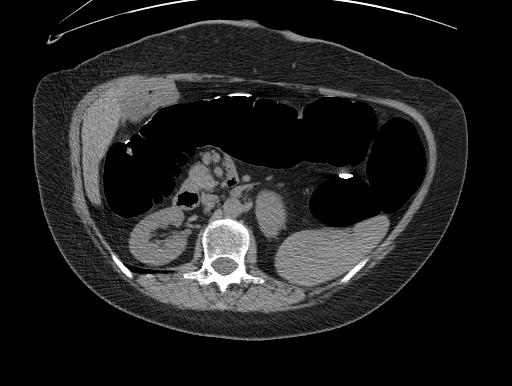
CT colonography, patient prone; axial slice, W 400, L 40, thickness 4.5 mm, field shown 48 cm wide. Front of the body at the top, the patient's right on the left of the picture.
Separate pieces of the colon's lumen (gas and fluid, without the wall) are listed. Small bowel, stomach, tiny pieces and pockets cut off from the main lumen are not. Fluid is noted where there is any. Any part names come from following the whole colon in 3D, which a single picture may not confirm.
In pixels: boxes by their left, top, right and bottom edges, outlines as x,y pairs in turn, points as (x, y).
Level: about 11 cm above the iliac crests. 3 separate pieces of colon lumen.
1. Loop of colon, across the midline: outline (238,92,250,94,252,108,268,100,295,111,301,130,305,108,321,99,346,100,355,111,357,104,365,105,374,117,373,131,359,159,351,161,349,155,340,165,308,159,301,150,295,163,277,167,243,160,209,142,191,154,182,149,186,158,173,162,179,169,169,172,173,185,167,194,160,189,157,201,151,192,150,206,138,213,111,207,104,178,113,146,122,144,131,158,133,137,147,141,141,130,160,111); 5.6 cm wide; a little fluid, tagged (520 HU), up to 7 mm deep, fluid at (l=232, t=92, r=250, b=98).
2. Loop of colon, on the patient's left: (l=310, t=177, r=378, b=224); 4.3 cm wide; gas, with bright residue at its wall.
3. Loop of colon, on the patient's left: (l=369, t=121, r=424, b=210); 5.0 cm wide.